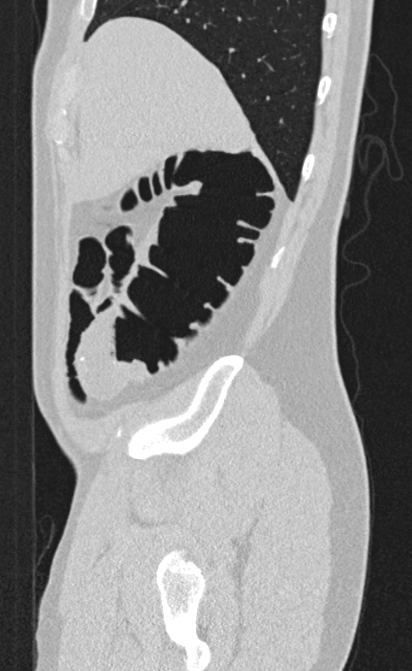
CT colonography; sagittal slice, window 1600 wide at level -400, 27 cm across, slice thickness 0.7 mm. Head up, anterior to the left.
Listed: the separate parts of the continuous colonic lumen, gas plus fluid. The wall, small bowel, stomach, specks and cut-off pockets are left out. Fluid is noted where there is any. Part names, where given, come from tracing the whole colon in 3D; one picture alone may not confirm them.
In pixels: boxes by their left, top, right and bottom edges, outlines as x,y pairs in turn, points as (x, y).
Position: prone (lying on the front), as the fluid layers on the anterior side.
The plane lies 11 cm right of the midline. Colon lumen: 4 pieces.
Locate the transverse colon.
(l=121, t=190, r=136, b=210), 0.9 cm wide; (l=139, t=178, r=151, b=200), 0.7 cm wide; transverse colon running into the hepatic flexure, (l=153, t=173, r=160, b=194), 0.5 cm wide.
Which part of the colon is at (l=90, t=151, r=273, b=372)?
Stretch from the hepatic flexure to the cecum, 5.2 cm wide, about 5% fluid, not tagged, about 20 HU, fluid at (l=145, t=223, r=159, b=240), (l=119, t=292, r=132, b=303) and outline (112,305,117,305,114,308,114,316,116,318,114,325,116,358,118,360,124,360,124,363,115,362,114,358,109,357,107,354,108,353,103,347,99,344,94,344,97,339,104,339,104,334,90,334,93,334,95,329,103,328,103,325,97,318,100,316,105,316,111,310,110,307).